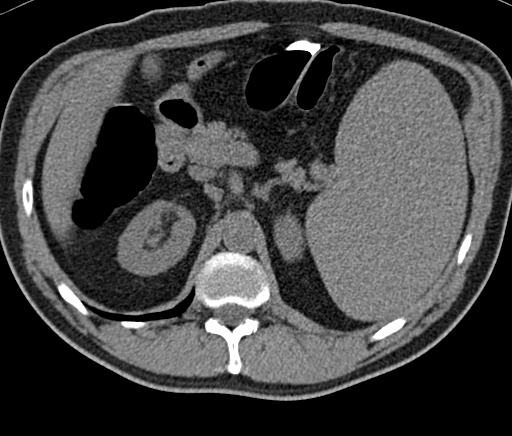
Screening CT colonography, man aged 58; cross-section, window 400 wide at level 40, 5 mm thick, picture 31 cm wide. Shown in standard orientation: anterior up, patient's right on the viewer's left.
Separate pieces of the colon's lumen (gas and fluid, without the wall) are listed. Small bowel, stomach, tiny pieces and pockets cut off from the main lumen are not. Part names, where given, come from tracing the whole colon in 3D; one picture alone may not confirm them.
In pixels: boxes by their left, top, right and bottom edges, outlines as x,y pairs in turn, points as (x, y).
Position: prone (lying on the front), as the fluid layers on the front side.
The slice lies about 12 cm above the iliac crests. Colon lumen: 4 pieces.
1. Loop of colon, on the patient's right: (l=77, t=202, r=108, b=225); 1.3 cm wide; no fluid.
2. Loop of colon, on the patient's right: (l=85, t=109, r=155, b=205); 3.3 cm wide; gas only.
3. Loop of colon, on the patient's left: outline (299,41,309,43,311,53,284,96,269,105,250,98,248,88,256,67,266,60,285,53,290,45); 2.4 cm wide; about 10% fluid, tagged bright, near 1080 HU, up to 8 mm deep, fluid at (l=287, t=41, r=311, b=53).
4. Loop of colon, on the patient's left: outline (333,47,336,48,336,50,329,58,329,70,320,92,310,106,306,107,300,105,298,99,299,93,312,65,322,53); 1.2 cm wide; no fluid.
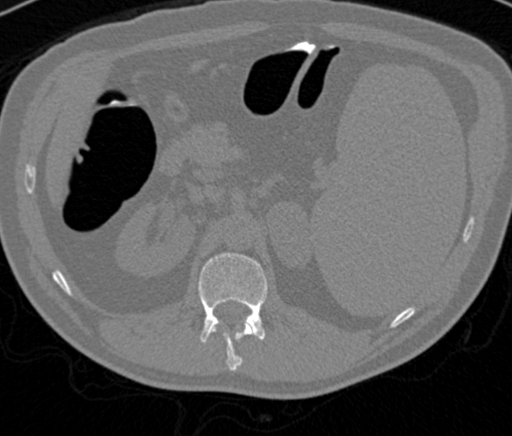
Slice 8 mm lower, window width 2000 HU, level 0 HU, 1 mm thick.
4 separate pieces of colon lumen.
1. Loop of colon, on the patient's right: (l=64, t=107, r=155, b=230); 4.0 cm wide; no fluid.
2. Loop of colon, on the patient's right: (l=98, t=92, r=125, b=103); 0.6 cm wide; no fluid.
3. Loop of colon, near the midline: outline (301,42,308,42,309,52,296,71,281,104,269,113,254,112,244,98,254,64,266,57,282,54,286,48); 2.6 cm wide; 10% of it is fluid, contrast-tagged, about 1100 HU, up to 7 mm deep, fluid at (l=283, t=42, r=309, b=53).
4. Loop of colon, on the patient's left: outline (328,46,332,46,333,49,338,48,338,50,330,58,326,66,321,89,315,100,310,106,303,107,298,101,301,83,313,62,318,57,320,51,327,51); 1.3 cm wide; no fluid.
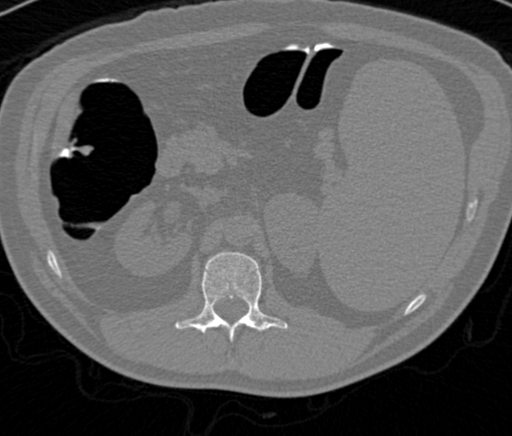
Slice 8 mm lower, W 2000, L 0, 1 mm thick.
4 separate pieces of colon lumen.
1. Loop of colon, on the patient's right: (l=51, t=78, r=156, b=223); 4.0 cm wide; under 5% fluid, contrast-tagged, about 720 HU, up to 7 mm deep, fluid at (l=92, t=78, r=118, b=83) and (l=55, t=148, r=73, b=159).
2. Loop of colon, on the patient's right: (l=64, t=226, r=93, b=238); 0.6 cm wide; gas-filled, no fluid.
3. Loop of colon, on the patient's left: outline (290,45,307,48,290,94,279,108,269,114,258,115,251,112,245,104,244,88,252,72,263,58,281,52,282,48); 2.7 cm wide; fluid fills about 5%, tagged (560 HU), up to 6 mm deep, fluid at (l=282, t=45, r=307, b=53).
4. Loop of colon, on the patient's left: outline (321,43,328,43,334,49,341,52,329,63,325,70,317,103,313,107,304,108,297,101,298,90,314,57,312,48); 1.4 cm wide; fluid fills about 10%, tagged bright, near 940 HU, fluid at (l=312, t=43, r=333, b=56).